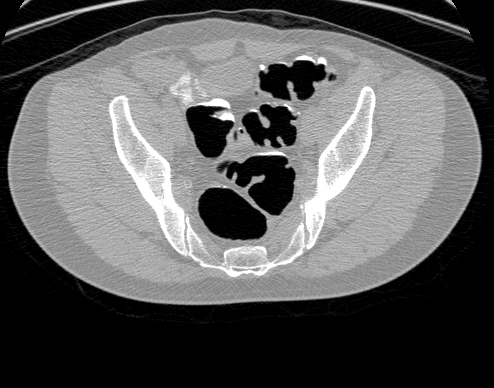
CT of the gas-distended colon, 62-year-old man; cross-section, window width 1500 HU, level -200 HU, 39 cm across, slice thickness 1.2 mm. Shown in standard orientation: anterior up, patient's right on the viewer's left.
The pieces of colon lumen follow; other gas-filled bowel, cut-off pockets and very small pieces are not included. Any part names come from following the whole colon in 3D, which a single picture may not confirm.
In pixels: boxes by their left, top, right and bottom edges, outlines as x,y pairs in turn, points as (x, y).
Position: prone (face down), as the fluid layers on the anterior side.
Level: about 10 cm below the iliac crests. 5 separate pieces of colon lumen.
1. Colon, on the patient's right: outline (215,99,220,99,228,105,221,105,219,109,208,115,219,120,220,116,230,114,233,118,232,125,225,134,225,144,220,153,216,156,206,156,197,146,196,135,189,125,186,112,195,104); 2.3 cm wide; about 15% fluid, tagged (1220 HU), up to 7 mm deep, fluid at (l=197, t=99, r=228, b=107) and (l=220, t=114, r=233, b=121).
2. Colon, near the midline: (l=199, t=188, r=266, b=239); 3.5 cm wide; filled with gas.
3. Colon, near the midline: outline (273,151,282,153,287,160,283,166,286,169,291,168,294,172,291,198,278,214,272,214,261,207,248,192,254,184,263,182,266,177,263,173,251,175,244,186,236,183,238,174,235,170,230,178,227,176,228,167,232,163,242,164,251,157,258,157,260,153); 2.5 cm wide; about 5% fluid, contrast-tagged, about 690 HU, up to 5 mm deep, fluid at (l=262, t=151, r=283, b=156).
4. Colon, near the midline: outline (262,105,268,105,271,108,286,107,295,118,290,119,288,122,295,128,295,138,291,144,287,145,278,134,275,137,275,140,280,145,278,147,273,146,267,137,262,140,262,144,254,141,242,119,249,113,255,113,261,126,266,129,269,128,271,122,260,110); 1.6 cm wide; gas-filled; some tagged residue lies along the wall.
5. Colon, on the patient's left: outline (300,56,322,58,325,61,323,65,325,74,321,79,311,81,313,91,308,97,299,98,294,90,293,81,289,79,286,80,285,84,289,99,274,96,270,91,261,88,260,72,267,74,270,70,269,66,275,64,290,68,296,58); 2.0 cm wide; fluid fills about 10%, contrast-tagged, about 1000 HU, up to 8 mm deep, fluid at (l=296, t=56, r=325, b=65).